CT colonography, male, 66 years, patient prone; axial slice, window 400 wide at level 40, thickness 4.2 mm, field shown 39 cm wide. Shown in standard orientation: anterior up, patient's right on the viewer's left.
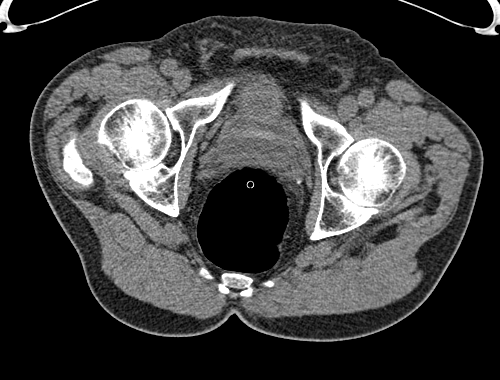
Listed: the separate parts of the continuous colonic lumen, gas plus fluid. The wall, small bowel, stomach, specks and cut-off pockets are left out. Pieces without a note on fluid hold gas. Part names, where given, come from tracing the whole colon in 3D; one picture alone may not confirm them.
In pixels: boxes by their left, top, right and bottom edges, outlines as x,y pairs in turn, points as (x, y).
The slice lies about 15 cm below the iliac crests. One piece of colon lumen.
| Part | Side | Place | Width |
| --- | --- | --- | --- |
| rectum | near the midline | (l=198, t=170, r=285, b=271) | 6.1 cm |